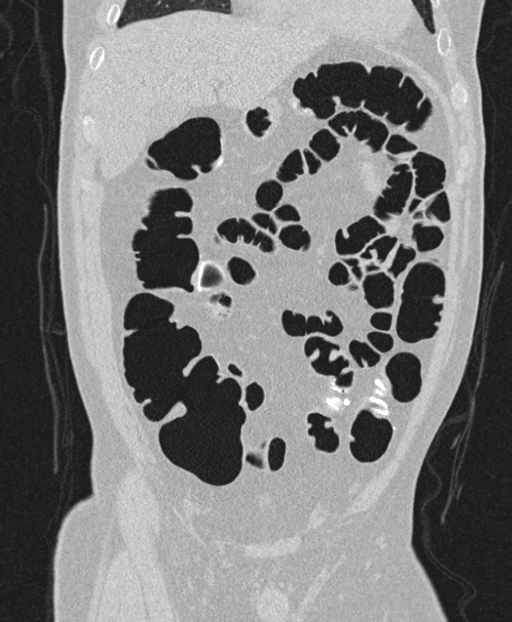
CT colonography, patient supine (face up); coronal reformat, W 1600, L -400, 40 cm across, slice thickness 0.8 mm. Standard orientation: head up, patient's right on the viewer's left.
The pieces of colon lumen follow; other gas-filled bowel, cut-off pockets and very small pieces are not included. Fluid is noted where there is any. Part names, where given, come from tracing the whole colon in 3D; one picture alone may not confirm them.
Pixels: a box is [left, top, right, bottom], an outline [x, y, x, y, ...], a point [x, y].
The open lumen of the colon shows in 11 places.
1. Stretch from the ascending colon to the cecum, on the patient's right: outline [141, 293, 172, 305, 167, 320, 175, 323, 177, 330, 187, 326, 197, 333, 200, 349, 182, 368, 184, 377, 199, 361, 211, 357, 217, 366, 218, 377, 214, 381, 219, 384, 231, 378, 240, 388, 237, 404, 245, 415, 238, 437, 241, 462, 228, 483, 203, 481, 164, 453, 159, 433, 163, 425, 186, 414, 187, 407, 181, 400, 161, 418, 153, 420, 144, 412, 152, 400, 138, 402, 135, 398, 135, 388, 125, 375, 124, 347, 125, 337, 137, 329, 126, 329, 124, 323, 128, 303]; 5.2 cm wide.
2. Transverse colon, on the patient's right: [133, 189, 198, 291]; 3.9 cm wide.
3. Hepatic flexure, on the patient's right: [148, 118, 220, 178]; 3.5 cm wide.
4. Transverse colon, on the patient's right: outline [203, 262, 213, 263, 219, 269, 222, 277, 220, 278, 219, 282, 216, 283, 212, 288, 199, 290, 196, 286, 196, 283, 198, 283, 199, 279, 201, 278]; 1.5 cm wide; both gas and fluid.
5. Left colic (splenic) flexure running into the transverse colon, on the patient's left: outline [342, 63, 358, 64, 368, 75, 375, 67, 399, 71, 402, 75, 397, 86, 400, 88, 409, 78, 422, 94, 416, 109, 427, 99, 428, 115, 418, 128, 409, 130, 408, 120, 397, 124, 387, 118, 388, 111, 380, 115, 364, 107, 365, 98, 352, 107, 342, 104, 340, 96, 334, 94, 331, 96, 334, 112, 325, 118, 318, 117, 312, 108, 301, 104, 293, 91, 295, 82, 310, 73, 316, 78, 323, 65]; 2.9 cm wide.
6. Sigmoid colon, on the patient's left: outline [313, 337, 322, 338, 324, 341, 338, 346, 338, 348, 332, 347, 329, 350, 327, 359, 331, 363, 339, 357, 342, 357, 342, 360, 347, 362, 347, 366, 343, 367, 339, 374, 343, 375, 351, 372, 351, 380, 349, 384, 338, 384, 337, 377, 334, 374, 325, 374, 318, 372, 315, 369, 312, 363, 320, 356, 320, 349, 315, 347, 308, 356, 305, 352, 305, 344, 307, 340]; 1.2 cm wide.
7. Sigmoid colon, on the patient's left: outline [315, 413, 328, 418, 324, 420, 323, 426, 326, 429, 331, 427, 337, 437, 337, 446, 332, 451, 318, 448, 316, 446, 315, 436, 310, 435, 309, 433, 308, 430, 313, 424, 308, 421, 308, 416]; 1.6 cm wide.
8. Sigmoid colon, on the patient's left: [350, 397, 391, 461]; 2.7 cm wide; about 15% fluid, contrast-tagged, about 380 HU, fluid at [367, 400, 388, 413].
9. Sigmoid colon, on the patient's left: [372, 379, 385, 396]; 0.9 cm wide; filled with fluid, tagged bright, near 480 HU.
10. Sigmoid colon near the descending colon, on the patient's left: [386, 353, 420, 401]; 2.5 cm wide.
11. Descending colon, on the patient's left: [397, 263, 444, 341]; 2.8 cm wide.